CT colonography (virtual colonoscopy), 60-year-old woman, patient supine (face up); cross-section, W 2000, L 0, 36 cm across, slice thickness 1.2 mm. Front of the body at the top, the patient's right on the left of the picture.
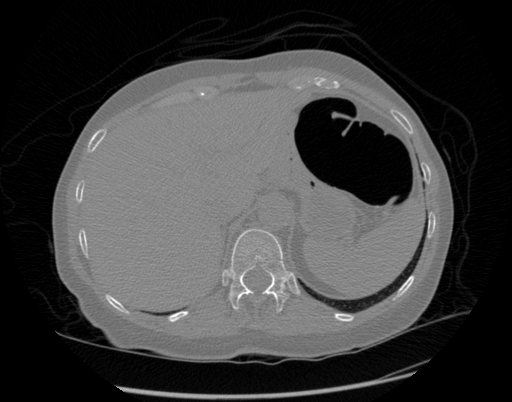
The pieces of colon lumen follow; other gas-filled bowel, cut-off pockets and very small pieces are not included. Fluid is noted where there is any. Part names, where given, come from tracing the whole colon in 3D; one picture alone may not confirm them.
In pixels: boxes by their left, top, right and bottom edges, outlines as x,y pairs in turn, points as (x, y).
Height: about 15 cm above the iliac crests. One piece of colon lumen.
1. Left colic (splenic) flexure running into the transverse colon, on the patient's left: outline (326,98,347,100,354,106,354,116,336,110,330,113,333,120,349,121,340,132,342,137,354,122,359,127,368,122,404,146,410,162,411,185,402,201,395,203,400,195,394,194,382,204,366,202,321,180,307,167,296,144,295,129,301,111); 4.7 cm wide.